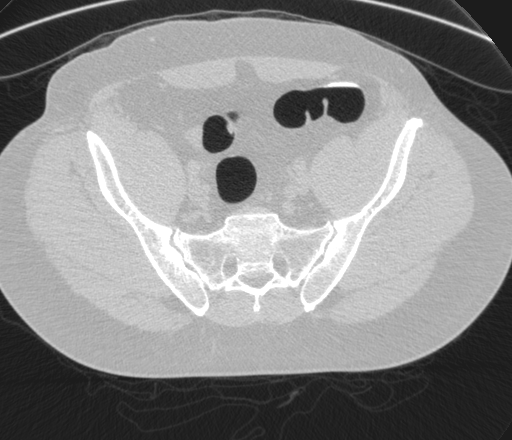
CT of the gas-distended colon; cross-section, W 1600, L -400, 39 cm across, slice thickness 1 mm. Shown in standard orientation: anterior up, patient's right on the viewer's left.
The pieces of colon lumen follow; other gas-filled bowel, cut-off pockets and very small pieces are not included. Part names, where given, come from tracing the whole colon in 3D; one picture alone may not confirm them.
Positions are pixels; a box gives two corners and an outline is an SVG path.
Patient prone (face down): fluid settles along the anterior wall.
Height: about 7 cm below the iliac crests. Colon lumen: 3 pieces.
1. Colonic loop, on the patient's right: x1=203 y1=116 x2=232 y2=151; 1.9 cm wide; no fluid.
2. Colonic loop, near the midline: x1=217 y1=158 x2=255 y2=201; 2.9 cm wide; gas only.
3. Colonic loop, on the patient's left: outline M334 82H350L356 86L350 89L360 91L363 104L356 118L341 121L330 115L329 100L325 96L321 99L322 113L312 118L306 109L303 113V123L300 125L287 126L276 118L275 105L284 95L292 91L325 89L324 85Z; 2.5 cm wide; 5% of it is fluid, contrast-tagged, about 560 HU, up to 5 mm deep, fluid at x1=328 y1=82 x2=355 y2=87.